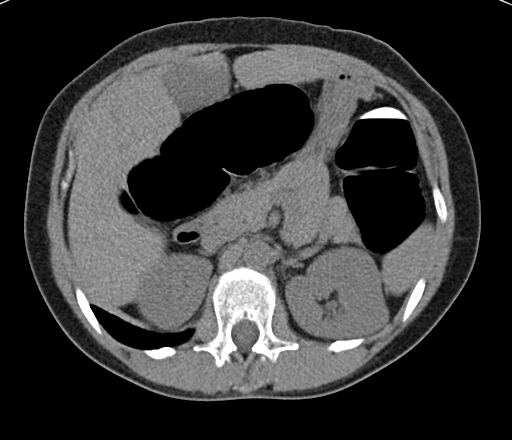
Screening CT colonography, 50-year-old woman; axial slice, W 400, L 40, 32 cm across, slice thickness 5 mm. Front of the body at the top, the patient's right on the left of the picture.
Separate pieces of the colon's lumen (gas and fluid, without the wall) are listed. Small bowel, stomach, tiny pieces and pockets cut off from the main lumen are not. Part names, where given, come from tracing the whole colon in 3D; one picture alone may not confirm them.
Boxes give (left top right bottom), outlines (x y x y ...) and points (x y), in pixels.
The fluid lies against the anterior wall of the bowel, so the patient is prone (lying on the front).
Height: about 11 cm above the iliac crests. 3 separate pieces of colon lumen.
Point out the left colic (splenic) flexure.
On the patient's left, (336 107 412 164), 3.0 cm wide, 15% of it is fluid, tagged bright, near 420 HU, up to 9 mm deep, fluid at (360 107 406 121); descending colon running into the left colic (splenic) flexure, on the patient's left, (345 171 422 250), 3.6 cm wide, filled with gas.
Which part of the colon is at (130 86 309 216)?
Transverse colon running into the hepatic flexure, 4.5 cm wide, filled with gas.
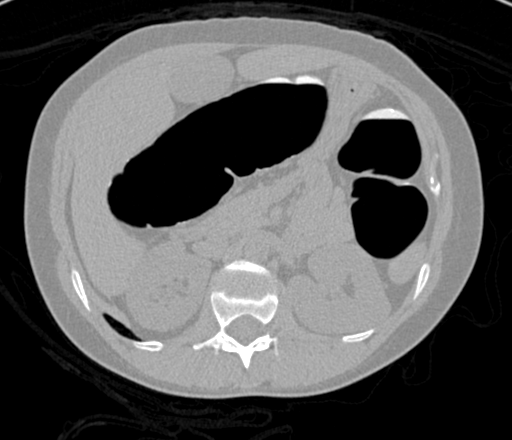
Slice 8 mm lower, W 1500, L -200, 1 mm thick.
The open lumen of the colon shows in 3 places.
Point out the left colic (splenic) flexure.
On the patient's left, (338 109 420 178), 3.8 cm wide, 10% of it is fluid, tagged (420 HU), up to 7 mm deep, fluid at (363 109 408 120).
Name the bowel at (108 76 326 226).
Transverse colon running into the hepatic flexure, 5.2 cm wide, a little fluid, tagged (480 HU), up to 7 mm deep, fluid at (264 76 322 86).
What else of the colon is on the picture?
Descending colon near the left colic (splenic) flexure, on the patient's left, (351 178 427 257), 4.1 cm wide, no fluid.
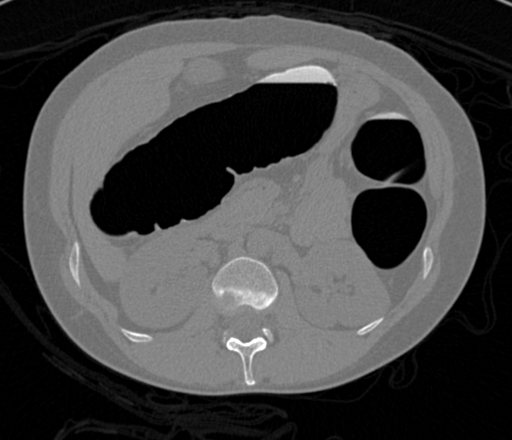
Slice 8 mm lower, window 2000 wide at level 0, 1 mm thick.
The open lumen of the colon shows in 3 places.
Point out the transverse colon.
Transverse colon running into the hepatic flexure, across the midline, outline (299 66 322 67 335 82 336 102 331 121 310 147 265 166 254 165 246 172 238 173 227 165 225 170 233 176 230 188 219 203 195 218 181 217 165 228 155 222 153 230 147 233 133 229 111 234 97 225 91 213 92 200 104 187 112 167 130 151 148 143 190 112 242 93 268 75), 5.5 cm wide, about 5% fluid, tagged bright, near 550 HU, up to 13 mm deep, fluid at (257 66 335 86); on the patient's left, (352 113 424 183), 3.6 cm wide, about 5% fluid, tagged bright, near 410 HU, up to 5 mm deep, fluid at (369 113 407 120).
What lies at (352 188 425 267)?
Descending colon near the left colic (splenic) flexure, 4.3 cm wide, gas-filled, no fluid.